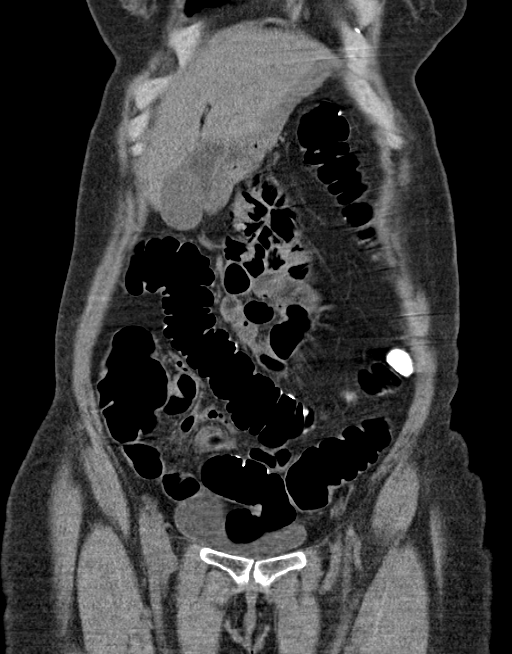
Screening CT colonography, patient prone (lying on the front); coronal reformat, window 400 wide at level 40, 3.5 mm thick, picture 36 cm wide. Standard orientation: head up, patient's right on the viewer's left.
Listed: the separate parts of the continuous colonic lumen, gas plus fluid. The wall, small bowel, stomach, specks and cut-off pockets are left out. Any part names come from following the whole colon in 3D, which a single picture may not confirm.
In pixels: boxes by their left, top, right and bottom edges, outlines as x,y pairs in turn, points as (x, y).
Colon lumen: 9 pieces.
| Part | Side | Place | Width | Content |
| --- | --- | --- | --- | --- |
| cecum | on the patient's right | (l=100, t=328, r=165, b=439) | 3.8 cm | gas-filled, no fluid |
| transverse colon | on the patient's right | outline (168,238,177,242,175,255,186,243,193,246,213,276,197,284,212,299,199,307,214,318,200,335,223,331,232,355,244,355,251,375,278,389,275,407,283,396,293,400,294,422,301,407,301,428,280,443,261,439,266,422,256,432,250,424,240,428,227,407,231,399,216,394,211,376,173,345,175,338,165,333,166,318,175,315,164,306,172,296,167,285,151,290,141,277,140,291,128,289,138,250,143,255,150,241) | 3.1 cm | gas, with bright residue at its wall |
| sigmoid colon | near the midline | outline (224,456,237,458,241,467,247,461,257,463,264,467,268,477,277,475,282,482,287,503,294,512,293,519,281,526,270,527,264,522,264,505,261,501,245,503,219,493,206,484,203,478,205,465,213,458) | 2.6 cm | gas-filled, no fluid |
| sigmoid colon | near the midline | (l=228, t=512, r=261, b=539) | 1.7 cm | gas-filled, no fluid |
| sigmoid colon | on the patient's left | outline (371,422,379,424,387,438,374,448,374,459,367,459,364,468,357,468,352,478,340,477,336,484,325,481,324,504,300,506,287,484,292,466,308,449,319,450,322,442,328,439,345,442,345,433,351,428,366,433,366,424) | 2.7 cm | gas-filled, no fluid |
| left colic (splenic) flexure running into the transverse colon | on the patient's left | outline (324,104,336,108,334,116,341,117,347,125,346,137,334,141,336,144,345,144,347,150,331,157,351,160,350,173,355,176,358,192,354,198,346,201,340,196,349,188,339,191,331,189,343,176,325,181,321,176,321,167,328,162,308,161,306,155,310,148,300,137,305,118) | 2.5 cm | gas-filled, no fluid |
| transverse colon | on the patient's left | (l=346, t=205, r=366, b=222) | 1.0 cm | gas-filled, no fluid |
| transverse colon | on the patient's left | (l=363, t=374, r=374, b=387) | 0.5 cm | gas-filled, no fluid |
| transverse colon | on the patient's left | (l=388, t=351, r=410, b=373) | 1.2 cm | filled with fluid, tagged (1620 HU) |